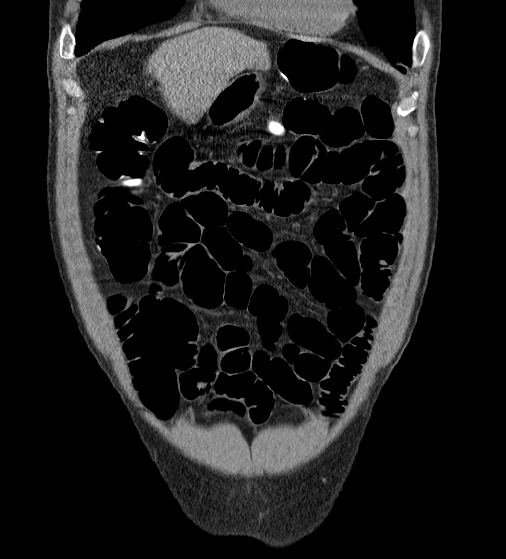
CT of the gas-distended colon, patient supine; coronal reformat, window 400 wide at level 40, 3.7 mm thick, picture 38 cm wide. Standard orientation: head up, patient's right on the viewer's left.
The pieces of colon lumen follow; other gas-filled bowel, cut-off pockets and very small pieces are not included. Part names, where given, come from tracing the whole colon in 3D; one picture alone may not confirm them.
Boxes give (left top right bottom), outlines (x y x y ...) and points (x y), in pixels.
10 separate pieces of colon lumen.
| Part | Side | Place | Width | Content |
| --- | --- | --- | --- | --- |
| transverse colon | on the patient's right | outline (133 99 161 111 165 116 165 129 154 140 147 138 144 128 140 130 141 137 132 131 129 136 145 144 143 150 135 150 144 158 145 165 137 173 111 175 98 164 99 157 106 151 94 148 93 131 99 123 106 123 104 114 107 110 118 109 122 103) | 2.3 cm | gas, with bright residue at its wall |
| transverse colon running into the right colic (hepatic) flexure | on the patient's right | (95 193 150 281) | 2.8 cm | gas-filled, no fluid |
| cecum-ascending junction | on the patient's right | (110 297 123 311) | 0.9 cm | filled with gas |
| cecum-ascending junction | on the patient's right | (117 308 134 324) | 0.6 cm | gas-filled, no fluid |
| cecum | on the patient's right | outline (145 297 151 297 158 305 169 299 184 306 192 313 197 329 195 338 184 343 195 348 190 364 182 368 171 366 176 403 166 416 147 405 142 390 136 386 131 363 144 357 140 353 130 357 124 347 136 332 132 330 124 337 119 332 141 312) | 3.9 cm | gas only |
| transverse colon near the splenic flexure | on the patient's left | (279 41 336 91) | 3.3 cm | gas-filled, no fluid |
| sigmoid colon | on the patient's left | (320 394 340 410) | 0.8 cm | filled with gas |
| sigmoid colon near the descending colon | on the patient's left | outline (355 338 363 340 368 345 368 347 360 347 360 349 365 353 364 361 357 362 357 365 359 366 357 368 358 372 356 371 350 374 350 378 344 386 344 392 333 392 328 388 322 387 322 382 331 378 331 373 335 366 343 369 347 366 345 363 340 361 346 358 343 352 344 348 347 346 355 349 360 347 357 343 352 342) | 1.3 cm | no fluid |
| splenic flexure running into the transverse colon | on the patient's left | (341 57 353 79) | 0.9 cm | gas-filled, no fluid |
| descending colon near the sigmoid colon | on the patient's left | (361 235 396 295) | 1.7 cm | filled with gas |